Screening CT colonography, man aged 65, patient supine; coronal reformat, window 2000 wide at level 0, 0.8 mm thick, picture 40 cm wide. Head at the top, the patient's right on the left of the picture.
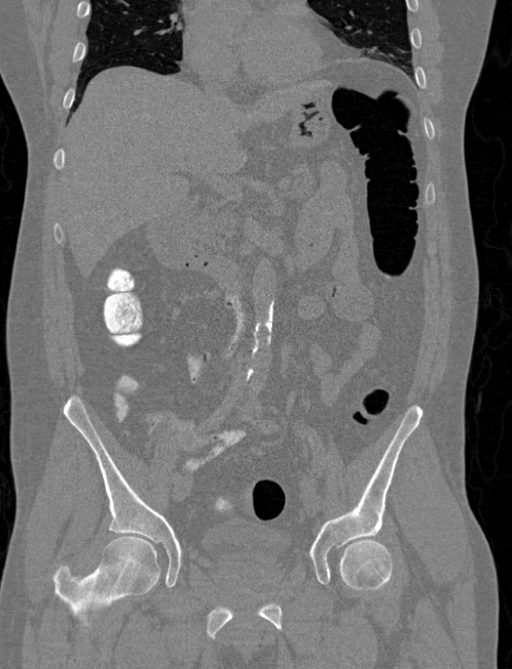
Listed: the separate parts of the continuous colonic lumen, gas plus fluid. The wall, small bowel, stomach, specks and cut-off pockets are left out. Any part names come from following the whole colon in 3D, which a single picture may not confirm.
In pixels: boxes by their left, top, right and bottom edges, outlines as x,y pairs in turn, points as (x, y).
Colon lumen: 5 pieces.
1. Ascending colon, on the patient's right: (l=103, t=268, r=141, b=347); 3.0 cm wide; filled with fluid, tagged (860 HU).
2. Sigmoid colon, near the midline: (l=253, t=480, r=284, b=519); 2.4 cm wide; gas-filled, no fluid.
3. Descending colon running into the splenic flexure, on the patient's left: outline (341,88,375,100,387,91,395,92,393,97,408,111,406,131,396,131,407,139,414,163,411,166,415,178,408,181,416,184,417,197,415,205,407,208,415,210,417,226,411,255,399,274,384,272,375,258,368,211,371,179,365,172,370,157,368,152,360,153,350,133,361,124,346,128,334,114,333,95); 3.5 cm wide; gas-filled, no fluid.
4. Sigmoid-descending junction, on the patient's left: (l=353, t=412, r=366, b=423); 0.5 cm wide; gas only.
5. Sigmoid-descending junction, on the patient's left: (l=364, t=390, r=387, b=413); 1.5 cm wide; gas only.